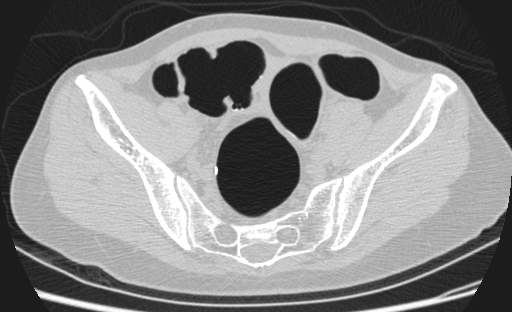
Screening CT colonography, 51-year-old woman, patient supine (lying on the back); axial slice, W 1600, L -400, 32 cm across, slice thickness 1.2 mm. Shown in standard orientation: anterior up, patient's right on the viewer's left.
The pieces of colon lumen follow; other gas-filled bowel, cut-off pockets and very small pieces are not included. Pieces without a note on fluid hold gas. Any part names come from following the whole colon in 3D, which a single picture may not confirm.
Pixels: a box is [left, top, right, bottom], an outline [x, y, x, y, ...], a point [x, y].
Level: about 6 cm below the top of the iliac crests. The open lumen of the colon shows in 5 places.
1. Upper cecum or lowest ascending colon, on the patient's right: [153, 64, 177, 96]; 1.5 cm wide.
2. Cecum near the ascending colon, near the midline: [178, 41, 264, 116]; 2.9 cm wide.
3. Sigmoid colon near the rectum, near the midline: [217, 118, 298, 215]; 5.0 cm wide.
4. Sigmoid colon, near the midline: [270, 64, 320, 137]; 3.1 cm wide.
5. Sigmoid colon, on the patient's left: [320, 55, 378, 99]; 2.5 cm wide.